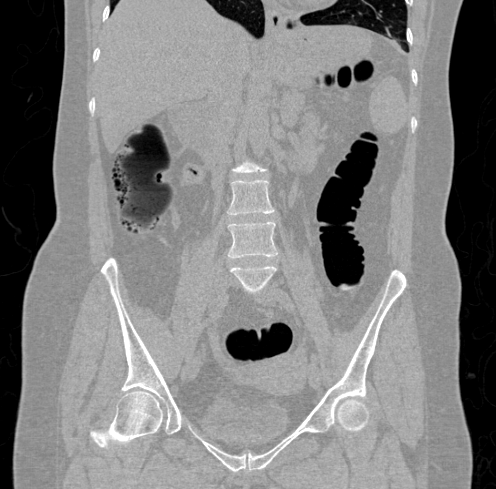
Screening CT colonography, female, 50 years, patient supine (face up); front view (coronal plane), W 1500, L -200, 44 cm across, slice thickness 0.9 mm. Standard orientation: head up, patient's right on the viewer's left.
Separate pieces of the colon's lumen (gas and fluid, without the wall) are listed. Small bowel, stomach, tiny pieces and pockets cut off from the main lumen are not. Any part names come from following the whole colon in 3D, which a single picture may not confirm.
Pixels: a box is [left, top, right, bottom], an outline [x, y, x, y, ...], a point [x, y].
The open lumen of the colon shows in 6 places.
1. Ascending colon, on the patient's right: [112, 127, 171, 230]; 4.0 cm wide; part gas, part fluid.
2. Sigmoid colon, near the midline: [226, 323, 291, 360]; 2.6 cm wide; no fluid.
3. Descending colon near the sigmoid colon, on the patient's left: outline [357, 140, 374, 144, 376, 156, 358, 198, 359, 206, 350, 207, 355, 211, 354, 219, 341, 225, 352, 228, 347, 232, 363, 250, 360, 261, 363, 267, 356, 282, 340, 282, 336, 286, 327, 275, 320, 238, 324, 232, 320, 228, 332, 224, 319, 220, 317, 209, 326, 184, 332, 177, 341, 177, 336, 169, 347, 160]; 3.3 cm wide; gas-filled, no fluid.
4. Splenic flexure, on the patient's left: [338, 66, 350, 86]; 1.2 cm wide; filled with gas.
5. Splenic flexure, on the patient's left: [354, 61, 372, 80]; 1.4 cm wide; gas only.
6. Descending colon, on the patient's left: [361, 133, 376, 139]; 0.5 cm wide; filled with gas.